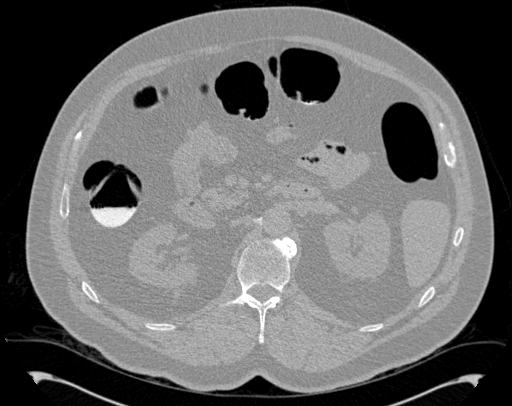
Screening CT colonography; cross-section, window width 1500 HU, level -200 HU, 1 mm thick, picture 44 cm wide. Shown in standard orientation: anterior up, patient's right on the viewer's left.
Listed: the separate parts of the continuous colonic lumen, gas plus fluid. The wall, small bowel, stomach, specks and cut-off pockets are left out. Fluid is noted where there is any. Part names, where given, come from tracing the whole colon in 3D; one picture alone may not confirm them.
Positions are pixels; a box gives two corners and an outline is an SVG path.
Patient supine (lying on the back): fluid settles along the posterior wall.
Level: about 11 cm above the iliac crests. 6 separate pieces of colon lumen.
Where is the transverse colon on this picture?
On the patient's right, x1=135 y1=87 x2=156 y2=106, 1.3 cm wide; near the midline, x1=215 y1=62 x2=267 y2=118, 3.7 cm wide; near the midline, x1=269 y1=58 x2=276 y2=75, 0.6 cm wide; on the patient's left, x1=280 y1=48 x2=339 y2=101, 3.9 cm wide.
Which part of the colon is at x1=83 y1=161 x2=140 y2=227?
Ascending colon, 3.4 cm wide, 30% of it is fluid, tagged bright, near 440 HU, up to 20 mm deep, fluid at x1=91 y1=205 x2=135 y2=227.
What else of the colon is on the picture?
Descending colon, on the patient's left, x1=382 y1=103 x2=437 y2=181, 4.2 cm wide.